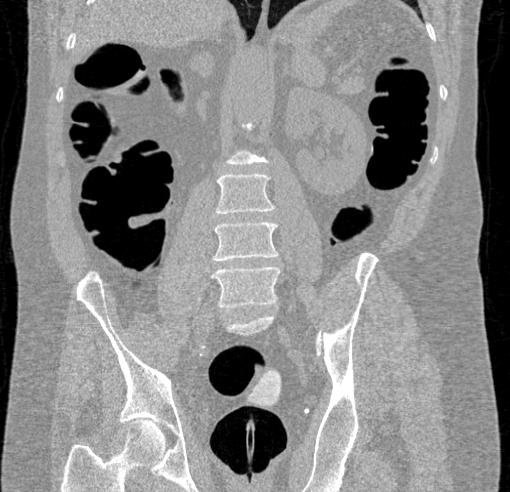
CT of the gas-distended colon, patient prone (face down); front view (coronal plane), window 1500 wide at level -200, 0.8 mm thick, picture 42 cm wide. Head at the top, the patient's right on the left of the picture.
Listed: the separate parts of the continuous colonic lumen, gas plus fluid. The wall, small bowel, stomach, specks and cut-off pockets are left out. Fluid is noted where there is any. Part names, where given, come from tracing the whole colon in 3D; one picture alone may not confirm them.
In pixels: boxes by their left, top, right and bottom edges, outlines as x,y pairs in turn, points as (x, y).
9 separate pieces of colon lumen.
| Part | Side | Place | Width | Content |
| --- | --- | --- | --- | --- |
| transverse colon near the hepatic flexure | on the patient's right | (l=70, t=102, r=110, b=157) | 1.7 cm | gas |
| hepatic flexure | on the patient's right | (l=75, t=44, r=144, b=88) | 3.2 cm | gas |
| cecum near the ascending colon | on the patient's right | outline (144,141,152,141,157,147,140,151,140,155,162,151,168,154,172,180,163,184,169,195,160,210,131,215,126,220,131,229,157,220,164,222,159,253,138,270,123,265,95,244,94,237,101,232,87,229,80,204,94,206,98,202,82,196,83,183,91,170,104,167,115,176,117,169,110,164,119,164,123,152) | 4.2 cm | gas |
| hepatic flexure | on the patient's right | (l=132, t=78, r=148, b=93) | 0.6 cm | gas |
| upper rectum or lowest sigmoid colon | near the midline | (l=209, t=347, r=263, b=394) | 3.3 cm | gas |
| rectum | near the midline | outline (242,407,272,413,285,432,285,447,270,457,265,468,259,471,252,470,256,422,251,412,244,429,248,465,245,472,232,470,211,446,211,436,218,423) | 2.8 cm | gas |
| rectum near the sigmoid colon | near the midline | (l=248, t=372, r=280, b=404) | 1.8 cm | filled with fluid, tagged bright, near 310 HU |
| descending colon | on the patient's left | (l=332, t=206, r=370, b=239) | 2.2 cm | gas |
| descending colon near the splenic flexure | on the patient's left | (l=367, t=69, r=428, b=188) | 3.5 cm | gas |